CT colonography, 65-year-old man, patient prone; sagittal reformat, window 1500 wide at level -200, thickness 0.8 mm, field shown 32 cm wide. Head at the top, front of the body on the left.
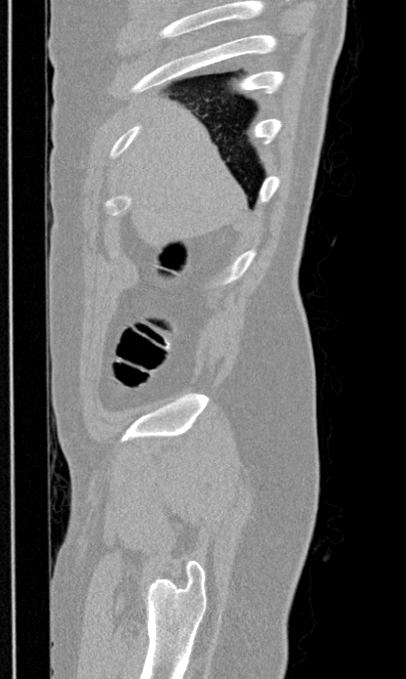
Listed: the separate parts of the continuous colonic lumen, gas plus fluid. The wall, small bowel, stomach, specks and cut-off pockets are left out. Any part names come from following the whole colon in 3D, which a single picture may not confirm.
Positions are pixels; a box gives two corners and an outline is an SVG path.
The plane lies 13 cm right of the midline. Colon lumen: 4 pieces.
1. Upper cecum or lowest ascending colon: outline M114 363L120 365L124 364L148 375L144 381H141L136 385L125 384L116 377Z; 1.4 cm wide; gas-filled, no fluid.
2. Upper cecum or lowest ascending colon: outline M127 329L145 338L165 352L161 362L154 368H146L117 354L118 345L121 342L123 333Z; 2.1 cm wide; filled with gas.
3. Ascending colon: x1=136 y1=325 x2=163 y2=344; 0.5 cm wide; gas only.
4. Ascending colon: x1=159 y1=244 x2=185 y2=269; 1.7 cm wide; filled with gas.